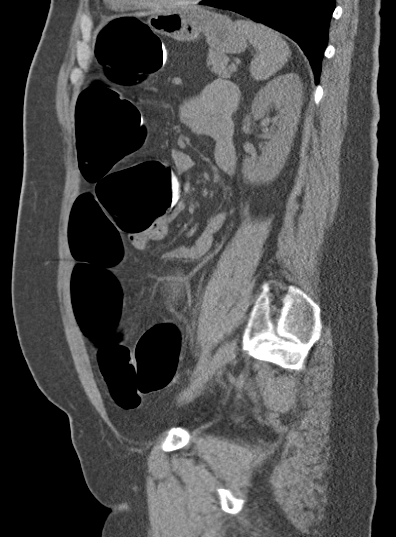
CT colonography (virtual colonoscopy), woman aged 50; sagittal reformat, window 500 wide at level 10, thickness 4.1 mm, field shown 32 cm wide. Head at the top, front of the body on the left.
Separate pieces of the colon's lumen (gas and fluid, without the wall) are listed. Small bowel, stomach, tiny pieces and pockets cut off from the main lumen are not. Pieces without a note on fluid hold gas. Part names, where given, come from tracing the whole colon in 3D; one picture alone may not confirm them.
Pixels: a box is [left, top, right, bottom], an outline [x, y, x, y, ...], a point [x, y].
Position: supine (lying on the back), as the fluid layers on the posterior side.
The plane lies 6 cm left of the midline. 7 separate pieces of colon lumen.
Sigmoid colon at [69, 195, 122, 265]: 3.8 cm wide. Sigmoid colon at [72, 264, 120, 339]: 4.0 cm wide. Transverse colon at [76, 89, 144, 180]: 4.6 cm wide. Splenic flexure at [96, 18, 166, 83]: 3.7 cm wide, a little fluid, tagged (570 HU), up to 5 mm deep, fluid at [161, 48, 166, 61]. Transverse colon at [96, 162, 177, 231]: 4.4 cm wide, about 5% fluid, tagged bright, near 420 HU, up to 10 mm deep, fluid at [166, 173, 177, 206]. Sigmoid colon at outline [113, 345, 123, 347, 128, 352, 126, 363, 133, 368, 134, 394, 139, 398, 139, 402, 134, 406, 126, 407, 116, 401, 102, 372, 98, 358, 99, 354, 102, 350]: 2.3 cm wide. Sigmoid colon at [136, 325, 179, 392]: 3.4 cm wide.